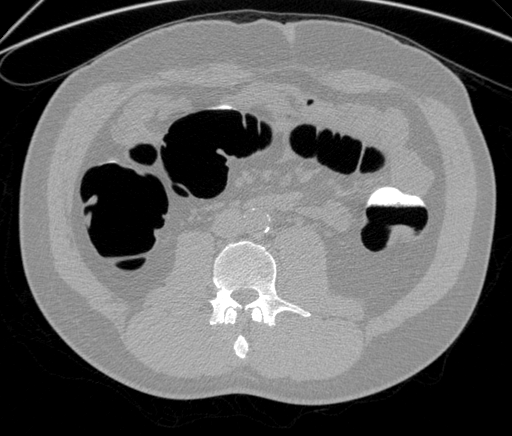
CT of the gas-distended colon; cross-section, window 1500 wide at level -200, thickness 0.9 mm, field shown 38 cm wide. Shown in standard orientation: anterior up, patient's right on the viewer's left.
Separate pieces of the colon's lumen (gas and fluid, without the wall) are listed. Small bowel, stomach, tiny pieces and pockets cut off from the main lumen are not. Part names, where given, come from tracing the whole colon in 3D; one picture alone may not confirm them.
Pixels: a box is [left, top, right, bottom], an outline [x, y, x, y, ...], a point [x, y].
The fluid lies against the anterior wall of the bowel, so the patient is prone.
Level: about 5 cm above the top of the iliac crests. 7 separate pieces of colon lumen.
Ascending colon, on the patient's right, at [81, 164, 167, 256]: 4.8 cm wide, gas-filled, no fluid. Ascending colon, on the patient's right, at [117, 259, 143, 269]: 0.6 cm wide, gas-filled, no fluid. Ascending colon near the cecum, on the patient's right, at [130, 145, 156, 164]: 1.3 cm wide, gas only. Transverse colon, on the patient's right, at outline [221, 104, 232, 106, 240, 114, 244, 129, 246, 115, 256, 120, 258, 135, 261, 123, 267, 126, 270, 138, 262, 148, 239, 157, 217, 147, 215, 152, 225, 159, 227, 168, 225, 184, 214, 196, 199, 197, 171, 179, 161, 149, 167, 146, 164, 137, 176, 121]: 3.9 cm wide, under 5% fluid, tagged (280 HU), up to 6 mm deep, fluid at [208, 104, 233, 111]. Transverse colon, on the patient's left, at outline [303, 125, 314, 128, 316, 139, 327, 130, 332, 138, 338, 134, 340, 140, 347, 136, 358, 141, 360, 150, 355, 168, 348, 173, 341, 172, 319, 161, 316, 153, 306, 157, 296, 152, 290, 138, 292, 132]: 2.4 cm wide, gas only. Transverse colon, on the patient's left, at [360, 148, 382, 171]: 1.3 cm wide, gas only. Descending colon, on the patient's left, at outline [383, 187, 392, 187, 404, 194, 418, 197, 426, 211, 426, 219, 421, 228, 405, 223, 387, 223, 384, 227, 387, 233, 383, 246, 373, 250, 364, 244, 362, 232, 370, 222, 367, 215, 368, 202, 372, 194]: 2.7 cm wide, fluid fills about 35%, tagged (830 HU), up to 16 mm deep, fluid at [368, 187, 423, 208].